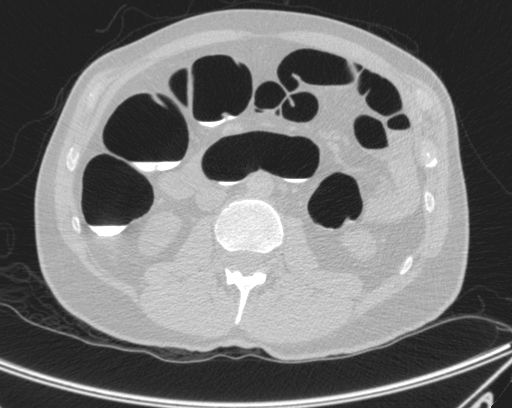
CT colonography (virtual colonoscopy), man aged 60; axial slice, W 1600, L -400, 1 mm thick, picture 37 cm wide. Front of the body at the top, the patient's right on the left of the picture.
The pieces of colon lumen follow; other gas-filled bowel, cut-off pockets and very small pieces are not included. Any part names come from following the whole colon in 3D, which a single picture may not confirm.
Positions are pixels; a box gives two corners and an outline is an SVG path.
Patient supine: fluid settles along the posterior wall.
Height: about 7 cm above the top of the iliac crests. The open lumen of the colon shows in 6 places.
1. Colon, on the patient's right: x1=82 y1=155 x2=152 y2=235; 4.4 cm wide; fluid fills about 10%, contrast-tagged, about 1580 HU, up to 11 mm deep, fluid at x1=90 y1=220 x2=125 y2=235.
2. Colon, on the patient's right: x1=103 y1=94 x2=187 y2=170; 4.5 cm wide; about 10% fluid, tagged bright, near 1060 HU, up to 9 mm deep, fluid at x1=133 y1=159 x2=180 y2=170.
3. Colon, on the patient's right: x1=170 y1=70 x2=186 y2=104; 1.1 cm wide; no fluid.
4. Colon, near the midline: x1=193 y1=55 x2=251 y2=126; 4.0 cm wide; about 5% fluid, contrast-tagged, about 600 HU, fluid at x1=199 y1=112 x2=236 y2=126.
5. Colon, near the midline: x1=203 y1=132 x2=318 y2=184; 3.1 cm wide; a little fluid, tagged (500 HU), up to 4 mm deep, fluid at x1=217 y1=180 x2=237 y2=184.
6. Colon, on the patient's left: x1=308 y1=173 x2=361 y2=227; 3.0 cm wide; no fluid.